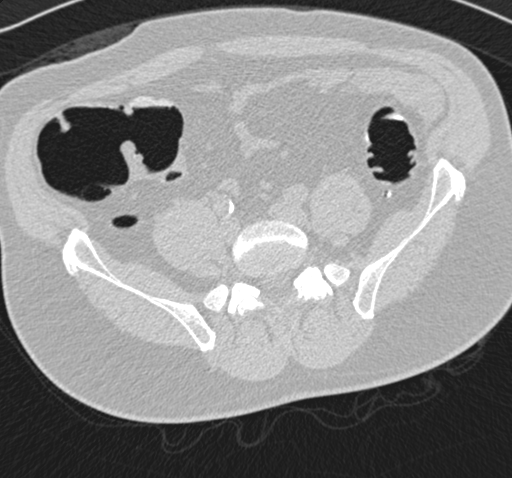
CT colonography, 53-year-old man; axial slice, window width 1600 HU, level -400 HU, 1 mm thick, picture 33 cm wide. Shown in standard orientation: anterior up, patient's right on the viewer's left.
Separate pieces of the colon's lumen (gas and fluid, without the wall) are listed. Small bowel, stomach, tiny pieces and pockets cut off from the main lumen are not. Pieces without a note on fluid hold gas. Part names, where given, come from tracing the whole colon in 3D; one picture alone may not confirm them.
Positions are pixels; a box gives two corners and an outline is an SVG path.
Patient prone (face down): fluid settles along the anterior wall.
Level: about 3 cm below the iliac crests. 3 separate pieces of colon lumen.
1. Cecum near the ascending colon, on the patient's right: x1=38 y1=98 x2=182 y2=200; 4.0 cm wide; 5% of it is fluid, near 160 HU, up to 7 mm deep, fluid at x1=69 y1=98 x2=98 y2=108 and x1=136 y1=98 x2=175 y2=108.
2. Cecum, on the patient's right: x1=114 y1=216 x2=135 y2=226; 0.7 cm wide.
3. Sigmoid-descending junction, on the patient's left: x1=368 y1=108 x2=414 y2=181; 2.4 cm wide; under 5% fluid, contrast-tagged, about 510 HU, up to 4 mm deep, fluid at x1=392 y1=115 x2=402 y2=121.